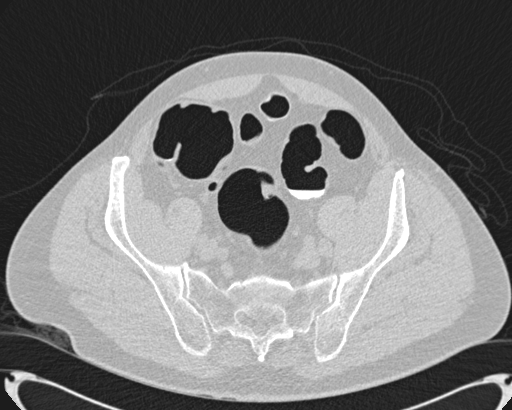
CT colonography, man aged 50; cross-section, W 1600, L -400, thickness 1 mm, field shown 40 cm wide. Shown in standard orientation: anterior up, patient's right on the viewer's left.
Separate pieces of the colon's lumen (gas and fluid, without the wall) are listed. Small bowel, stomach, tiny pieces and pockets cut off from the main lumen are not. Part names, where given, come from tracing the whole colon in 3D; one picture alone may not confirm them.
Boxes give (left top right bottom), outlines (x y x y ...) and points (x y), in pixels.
Patient supine (lying on the back): fluid settles along the posterior wall.
Height: about 6 cm below the iliac crests. 4 separate pieces of colon lumen.
Cecum, on the patient's right, at (154 105 232 178): 4.0 cm wide, gas only. Sigmoid colon near the rectum, near the midline, at (218 169 288 245): 3.6 cm wide, no fluid. Sigmoid colon, on the patient's left, at (281 124 326 197): 2.5 cm wide, about 10% fluid, tagged bright, near 770 HU, up to 8 mm deep, fluid at (289 188 324 197). Sigmoid colon, on the patient's left, at outline (332 110 343 111 358 123 364 139 363 147 358 156 354 158 346 156 340 149 341 145 334 137 323 130 322 123 328 112): 2.2 cm wide, filled with gas.